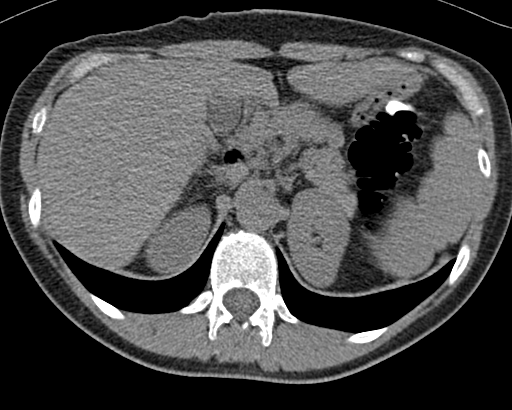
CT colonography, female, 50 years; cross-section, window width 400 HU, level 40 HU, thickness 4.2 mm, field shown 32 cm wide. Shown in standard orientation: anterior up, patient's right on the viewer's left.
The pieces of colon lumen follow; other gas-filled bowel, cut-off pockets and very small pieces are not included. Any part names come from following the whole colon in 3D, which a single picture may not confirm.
Boxes give (left top right bottom), outlines (x y x y ...) and points (x y), in pixels.
Position: prone (face down), as the fluid layers on the front side.
Level: about 15 cm above the iliac crests. Colon lumen: one piece.
| Part | Side | Place | Width | Content |
| --- | --- | --- | --- | --- |
| left colic (splenic) flexure | on the patient's left | outline (393 101 409 109 409 128 414 132 411 138 410 130 402 131 399 134 401 139 396 142 398 145 408 144 409 148 403 153 409 156 409 162 402 169 393 171 389 184 377 188 363 187 360 181 375 181 380 177 359 174 363 168 356 167 350 159 351 146 361 141 357 137 360 130 367 127 375 133 378 130 373 123 384 123 379 115 385 114 388 117 387 106) | 2.6 cm | fluid fills about 5%, tagged bright, near 810 HU, up to 10 mm deep, fluid at (387 101 409 116) |